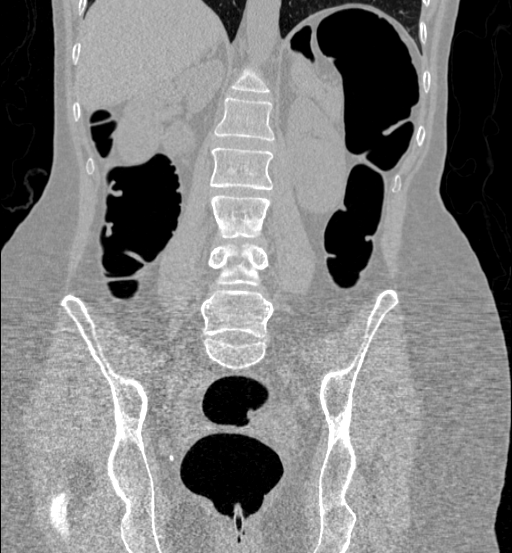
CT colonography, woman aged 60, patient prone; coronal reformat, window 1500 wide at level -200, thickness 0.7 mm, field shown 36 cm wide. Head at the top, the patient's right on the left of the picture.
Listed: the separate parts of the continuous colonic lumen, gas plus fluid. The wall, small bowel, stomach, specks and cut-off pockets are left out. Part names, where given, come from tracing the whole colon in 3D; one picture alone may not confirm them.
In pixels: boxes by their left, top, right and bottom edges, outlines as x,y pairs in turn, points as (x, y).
Colon lumen: 8 pieces.
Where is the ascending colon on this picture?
Right colic (hepatic) flexure running into the ascending colon, on the patient's right, outline (110,122,114,123,113,130,108,135,108,138,111,139,111,144,107,154,105,156,102,156,96,146,96,142,93,139,91,127), 1.2 cm wide, gas only; on the patient's right, (l=101, t=155, r=180, b=275), 4.2 cm wide, no fluid; on the patient's right, (l=109, t=280, r=136, b=297), 1.2 cm wide, gas-filled, no fluid.
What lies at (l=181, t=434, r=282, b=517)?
Rectum, 4.8 cm wide, no fluid.
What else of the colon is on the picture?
Right colic (hepatic) flexure, on the patient's right, (l=91, t=110, r=109, b=122), 0.7 cm wide, no fluid.
Rectosigmoid region, near the midline, (l=203, t=377, r=267, b=426), 3.1 cm wide, gas-filled, no fluid.
Descending colon near the left colic (splenic) flexure, on the patient's left, outline (347,9,362,9,386,20,407,49,416,74,416,103,409,108,408,116,381,131,386,137,407,122,412,125,406,149,387,170,367,158,369,149,357,154,347,148,343,77,334,63,336,58,324,54,317,38,317,28,323,19), 5.2 cm wide, no fluid.
Descending colon, on the patient's left, outline (357,165,364,165,380,175,382,200,375,230,363,237,371,242,366,264,353,285,343,287,334,280,328,268,328,258,337,256,325,247,325,231,334,213,347,211,344,204,347,183), 2.8 cm wide, filled with gas.